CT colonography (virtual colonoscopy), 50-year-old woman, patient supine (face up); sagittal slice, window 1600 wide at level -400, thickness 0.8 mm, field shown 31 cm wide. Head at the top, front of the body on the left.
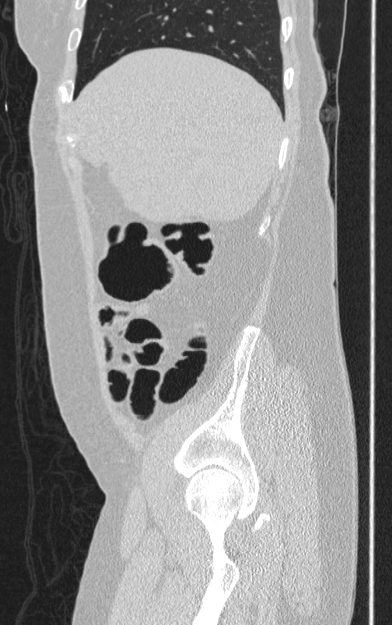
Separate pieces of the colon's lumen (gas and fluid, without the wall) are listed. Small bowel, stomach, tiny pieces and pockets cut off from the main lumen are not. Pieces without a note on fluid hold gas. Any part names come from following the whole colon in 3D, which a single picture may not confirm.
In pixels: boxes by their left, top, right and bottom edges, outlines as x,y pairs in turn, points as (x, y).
The plane lies 9 cm right of the midline. The open lumen of the colon shows in 3 places.
| Part | Place | Width |
| --- | --- | --- |
| cecum-ascending junction | outline (131,223,143,225,146,233,141,245,159,248,166,259,166,271,170,277,160,288,153,288,146,296,129,301,105,290,99,277,99,266,108,255,109,248,124,240) | 4.4 cm |
| cecum | (l=109, t=227, r=118, b=242) | 0.6 cm |
| ascending colon | outline (193,223,206,225,208,230,198,233,197,237,201,241,209,239,212,246,206,262,195,264,196,268,203,270,201,273,194,272,186,262,183,249,173,253,166,245,166,241,171,239,177,241,183,235,182,231,179,228,168,235,164,235,162,232,162,228,168,224,182,225) | 1.9 cm |